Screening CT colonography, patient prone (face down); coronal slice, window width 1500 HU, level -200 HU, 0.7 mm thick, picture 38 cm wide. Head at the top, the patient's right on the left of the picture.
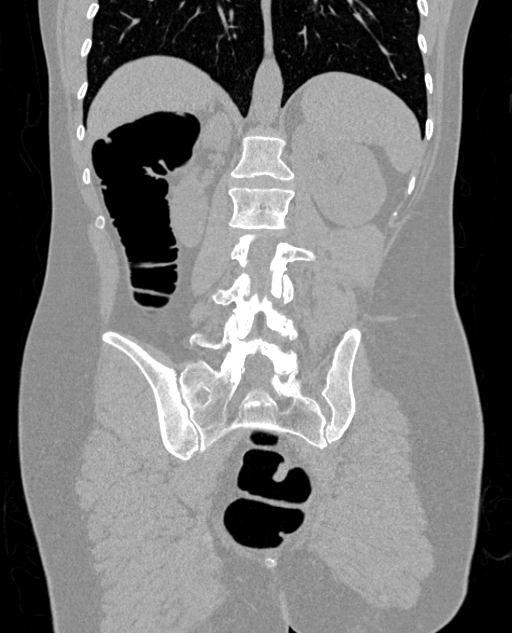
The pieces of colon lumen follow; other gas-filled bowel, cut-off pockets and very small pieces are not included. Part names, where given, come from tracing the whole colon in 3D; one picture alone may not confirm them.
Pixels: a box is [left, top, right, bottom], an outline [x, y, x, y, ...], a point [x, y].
5 separate pieces of colon lumen.
1. Hepatic flexure running into the ascending colon, on the patient's right: outline [156, 112, 180, 116, 188, 113, 199, 124, 191, 154, 183, 163, 170, 169, 159, 159, 157, 163, 165, 174, 154, 172, 151, 166, 141, 166, 144, 175, 167, 183, 163, 197, 168, 207, 168, 227, 175, 240, 168, 248, 177, 250, 171, 261, 140, 261, 133, 266, 152, 269, 176, 265, 174, 288, 169, 293, 132, 285, 132, 262, 105, 203, 102, 190, 107, 185, 101, 182, 92, 155, 96, 141, 102, 139, 107, 145, 112, 141, 108, 135, 114, 129]; 4.1 cm wide; filled with gas.
2. Cecum-ascending junction, on the patient's right: [134, 292, 167, 306]; 0.9 cm wide; gas only.
3. Rectum, near the midline: [224, 498, 303, 547]; 3.4 cm wide; filled with gas.
4. Sigmoid colon near the rectum, near the midline: outline [251, 450, 274, 452, 282, 457, 282, 461, 271, 476, 276, 483, 283, 481, 290, 470, 301, 469, 310, 487, 307, 497, 302, 502, 290, 502, 241, 489, 238, 484, 239, 473, 244, 464, 244, 455]; 2.4 cm wide; gas-filled, no fluid.
5. Sigmoid colon, near the midline: [251, 432, 277, 444]; 0.8 cm wide; gas only.